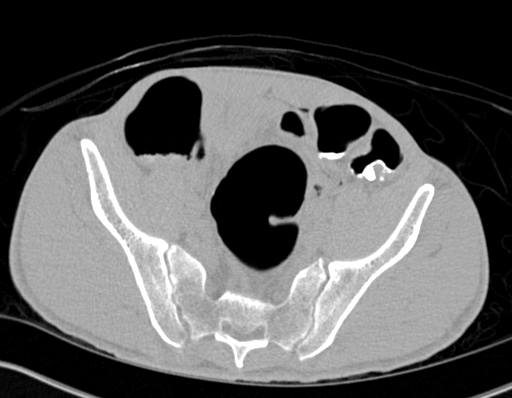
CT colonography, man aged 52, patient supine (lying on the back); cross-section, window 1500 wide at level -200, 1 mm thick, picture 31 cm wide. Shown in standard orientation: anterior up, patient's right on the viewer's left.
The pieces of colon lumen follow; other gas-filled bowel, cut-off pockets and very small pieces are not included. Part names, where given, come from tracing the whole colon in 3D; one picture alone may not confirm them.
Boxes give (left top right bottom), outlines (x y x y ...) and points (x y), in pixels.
Level: about 7 cm below the iliac crests. Colon lumen: 4 pieces.
1. Cecum, on the patient's right: (125 77 200 155); 3.9 cm wide; gas-filled, no fluid.
2. Sigmoid colon near the rectum, near the midline: (211 146 306 268); 4.1 cm wide; filled with gas.
3. Sigmoid colon, on the patient's left: (315 105 370 152); 2.4 cm wide; gas, with bright residue at its wall.
4. Sigmoid colon, on the patient's left: outline (377 130 384 130 396 143 399 161 391 168 382 159 381 163 377 162 377 158 372 160 368 163 368 165 371 166 370 179 361 176 351 165 355 159 367 155 372 150 372 139); 1.4 cm wide; fluid fills about 10%, contrast-tagged, about 2010 HU, up to 10 mm deep, fluid at (360 164 371 179).